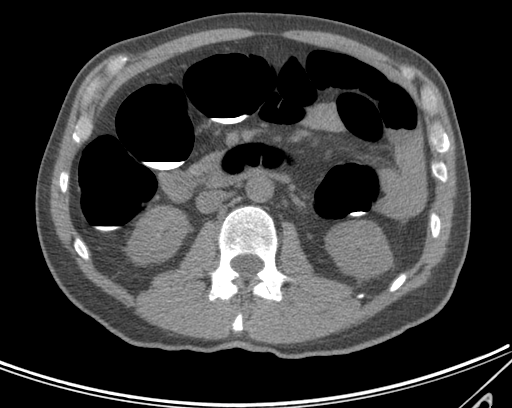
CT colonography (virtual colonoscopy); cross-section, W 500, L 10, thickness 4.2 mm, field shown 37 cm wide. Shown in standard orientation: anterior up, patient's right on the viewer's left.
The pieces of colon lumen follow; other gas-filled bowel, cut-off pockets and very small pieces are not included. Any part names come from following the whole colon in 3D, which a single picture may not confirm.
Positions are pixels; a box gives two corners and an outline is an SVG path.
Position: supine (face up), as the fluid layers on the posterior side.
The slice lies about 8 cm above the top of the iliac crests. Colon lumen: 6 pieces.
1. Colonic loop, on the patient's right: outline M104 137L115 140L123 152L147 169L155 180L152 194L140 196L137 210L110 230L98 229L87 218L82 200L97 201L99 198L80 182L81 161L104 152L87 148Z; 3.6 cm wide; under 5% fluid, contrast-tagged, about 420 HU, up to 5 mm deep, fluid at x1=95 y1=224 x2=118 y2=230.
2. Colonic loop, on the patient's right: x1=117 y1=85 x2=192 y2=169; 4.5 cm wide; about 5% fluid, tagged (1090 HU), up to 7 mm deep, fluid at x1=144 y1=160 x2=183 y2=169.
3. Colonic loop, near the midline: x1=185 y1=54 x2=269 y2=123; 4.6 cm wide; about 5% fluid, tagged (930 HU), fluid at x1=211 y1=111 x2=247 y2=123.
4. Colonic loop, near the midline: x1=227 y1=146 x2=259 y2=169; 1.1 cm wide; gas only.
5. Colonic loop, near the midline: x1=264 y1=151 x2=277 y2=163; 0.9 cm wide; gas-filled, no fluid.
6. Colonic loop, on the patient's left: x1=316 y1=165 x2=376 y2=217; 3.1 cm wide; gas-filled; some tagged residue lies along the wall.